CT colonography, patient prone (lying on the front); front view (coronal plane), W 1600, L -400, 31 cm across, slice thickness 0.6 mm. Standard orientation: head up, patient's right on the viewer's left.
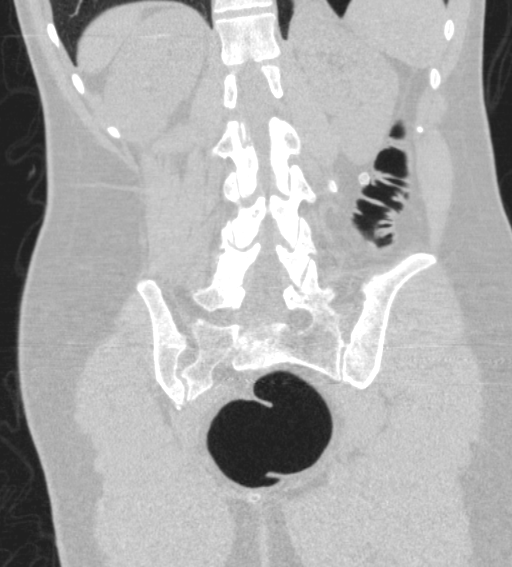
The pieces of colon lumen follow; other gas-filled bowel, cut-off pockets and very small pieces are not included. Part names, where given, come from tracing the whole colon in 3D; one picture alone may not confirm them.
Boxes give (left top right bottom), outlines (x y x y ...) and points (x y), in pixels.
4 separate pieces of colon lumen.
Rectum, near the midline, at (208 372 330 486): 4.4 cm wide, filled with gas. Descending colon, on the patient's left, at outline (361 200 385 209 382 212 382 218 377 219 372 224 372 227 369 230 363 230 356 220 356 215 362 216 364 214 359 208 358 203): 1.0 cm wide, gas only. Descending colon, on the patient's left, at outline (377 181 379 183 387 185 388 187 396 188 389 198 395 203 398 203 399 207 390 206 383 200 373 198 372 196 365 194 364 191 368 185 376 187 378 184): 1.0 cm wide, filled with gas. Descending colon, on the patient's left, at (376 148 404 176): 1.4 cm wide, no fluid.